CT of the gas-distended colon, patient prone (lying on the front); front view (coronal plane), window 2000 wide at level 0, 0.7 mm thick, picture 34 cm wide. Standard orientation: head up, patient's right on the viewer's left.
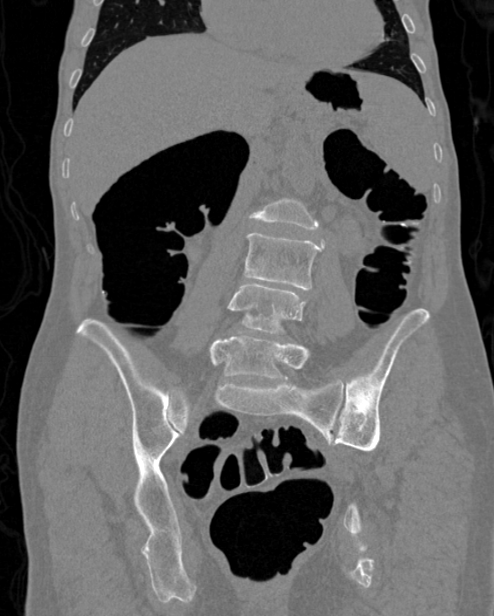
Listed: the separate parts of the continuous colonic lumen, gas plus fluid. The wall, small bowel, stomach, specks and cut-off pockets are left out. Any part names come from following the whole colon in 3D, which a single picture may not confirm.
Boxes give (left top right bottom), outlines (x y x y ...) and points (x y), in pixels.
9 separate pieces of colon lumen.
1. Right colic (hepatic) flexure running into the ascending colon, on the patient's right: outline (215 131 234 132 248 146 246 162 224 216 218 224 212 224 208 217 210 207 202 203 197 207 203 215 202 229 190 236 178 230 174 220 154 228 173 231 183 240 180 250 165 249 170 256 183 254 187 261 185 277 180 275 176 281 183 285 178 305 162 325 116 320 109 313 111 301 103 288 103 254 93 219 96 205 123 174 145 160); 4.9 cm wide; no fluid.
2. Ascending colon, on the patient's right: (134 328 157 334); 0.4 cm wide; filled with gas.
3. Sigmoid colon, on the patient's right: outline (208 445 216 446 219 450 212 463 212 478 207 490 203 496 197 498 190 496 186 492 184 484 188 483 189 477 186 472 181 470 181 467 191 451); 1.9 cm wide; no fluid.
4. Rectum, near the midline: (210 479 332 580); 5.6 cm wide; no fluid.
5. Sigmoid colon, near the midline: (221 454 239 489); 1.3 cm wide; gas-filled, no fluid.
6. Sigmoid colon, near the midline: outline (290 426 300 431 307 449 316 457 318 452 321 454 323 463 320 466 290 467 292 454 285 451 280 461 281 470 270 473 264 457 259 461 264 478 258 483 248 485 244 463 245 450 253 449 254 443 261 443 264 430 272 431 270 443 273 447 277 447 281 442 279 430 282 427 287 431); 1.6 cm wide; gas, with bright residue at its wall.
7. Descending colon running into the splenic flexure, on the patient's left: outline (343 129 351 131 365 149 382 160 383 173 392 170 414 190 414 196 424 197 426 205 420 213 422 217 381 219 383 211 371 210 367 203 371 188 361 197 352 198 332 182 325 168 324 142 333 132); 3.2 cm wide; filled with gas.
8. Descending colon, on the patient's left: (355 246 409 325); 2.6 cm wide; no fluid.
9. Descending colon, on the patient's left: (384 225 414 243); 1.2 cm wide; gas-filled, no fluid.